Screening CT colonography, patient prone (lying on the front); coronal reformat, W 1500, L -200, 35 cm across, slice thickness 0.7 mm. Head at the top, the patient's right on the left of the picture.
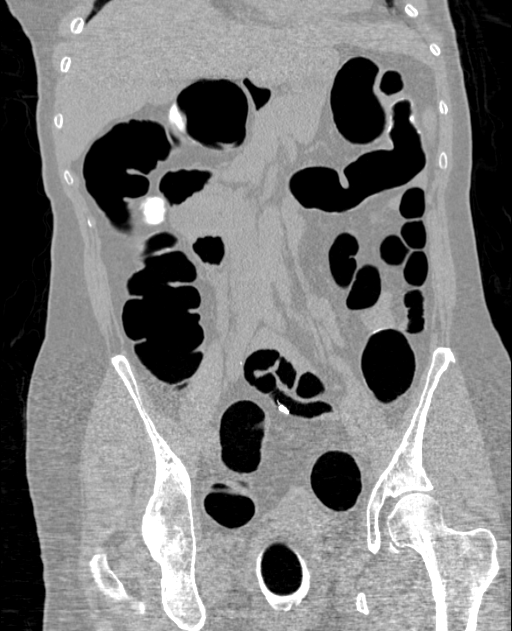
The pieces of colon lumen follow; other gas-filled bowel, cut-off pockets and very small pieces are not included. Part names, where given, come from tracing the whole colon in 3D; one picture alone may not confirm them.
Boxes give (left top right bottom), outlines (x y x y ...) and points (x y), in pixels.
Colon lumen: 12 pieces.
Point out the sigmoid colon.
Near the midline, (205 493 253 527), 2.2 cm wide, gas-filled, no fluid; near the midline, (220 401 263 471), 2.5 cm wide, filled with gas; on the patient's left, (311 451 360 510), 3.3 cm wide, filled with gas.
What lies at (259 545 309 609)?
Rectum, 2.9 cm wide, 35% of it is fluid, tagged (840 HU), fluid at (259 577 309 608).
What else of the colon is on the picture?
Transverse colon, on the patient's right, outline (130 120 155 122 163 128 170 147 165 158 158 159 147 173 133 167 125 169 129 175 145 177 148 186 142 195 122 197 128 213 124 228 111 221 87 189 84 162 95 141 114 126 128 124), 3.2 cm wide, filled with gas.
Ascending colon, on the patient's right, (122 252 203 383), 3.6 cm wide, gas-filled, no fluid.
Ascending colon, on the patient's right, outline (161 233 169 234 175 239 174 242 169 246 163 246 159 249 147 253 146 251 148 247 148 241 157 234), 0.9 cm wide, no fluid.
Transverse colon, on the patient's right, (177 79 247 146), 4.1 cm wide, gas-filled; some tagged residue lies along the wall.
Transverse colon near the splenic flexure, on the patient's left, outline (402 101 409 105 407 119 418 135 424 156 424 165 418 172 406 182 376 191 350 208 329 211 305 207 292 193 291 178 306 168 328 168 337 174 340 186 347 189 350 184 344 170 349 164 364 154 394 148 390 133 395 124 394 107), 2.7 cm wide, gas, with bright residue at its wall.
Descending colon running into the splenic flexure, on the patient's left, (331 57 383 142), 3.3 cm wide, gas only.
Junction of the sigmoid and descending colon, on the patient's left, (362 329 414 401), 3.5 cm wide, gas only.
Splenic flexure, on the patient's left, (380 71 401 93), 1.3 cm wide, gas only.